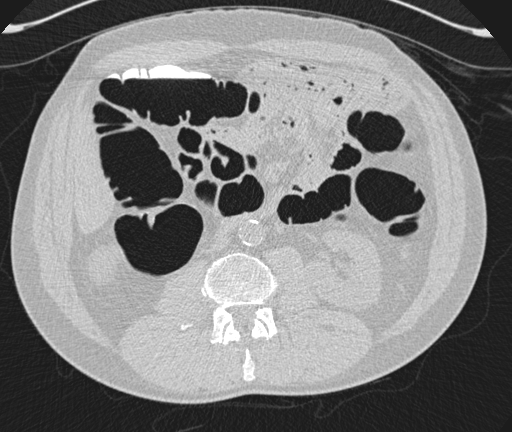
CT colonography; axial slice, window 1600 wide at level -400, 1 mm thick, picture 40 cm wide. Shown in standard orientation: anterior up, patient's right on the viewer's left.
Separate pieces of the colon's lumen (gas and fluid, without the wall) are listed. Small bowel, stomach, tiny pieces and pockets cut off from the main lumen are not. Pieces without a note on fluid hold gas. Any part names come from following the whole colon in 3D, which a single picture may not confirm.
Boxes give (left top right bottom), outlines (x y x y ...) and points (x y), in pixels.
Patient prone (face down): fluid settles along the front wall.
The slice lies about 6 cm above the iliac crests. Colon lumen: 8 pieces.
Transverse colon, on the patient's right, at outline (102 103 122 113 130 121 122 122 120 124 122 126 121 127 98 132 98 127 108 126 111 124 107 122 95 121 96 116 94 113 94 107): 1.4 cm wide. Transverse colon, on the patient's right, at (100 65 246 125): 4.0 cm wide, about 15% fluid, contrast-tagged, about 690 HU, up to 13 mm deep, fluid at (108 65 210 81). Transverse colon running into the hepatic flexure, on the patient's right, at (100 128 182 206): 4.4 cm wide. Ascending colon near the hepatic flexure, on the patient's right, at (115 205 202 274): 3.7 cm wide. Transverse colon, near the midline, at (249 93 259 111): 0.7 cm wide. Transverse colon, on the patient's left, at (348 111 403 151): 2.8 cm wide. Descending colon, on the patient's left, at (356 168 424 220): 3.6 cm wide. Descending colon, on the patient's left, at outline (411 218 415 218 413 220 416 224 414 230 399 235 392 234 390 232 389 229 393 224 404 223 406 219): 0.9 cm wide.